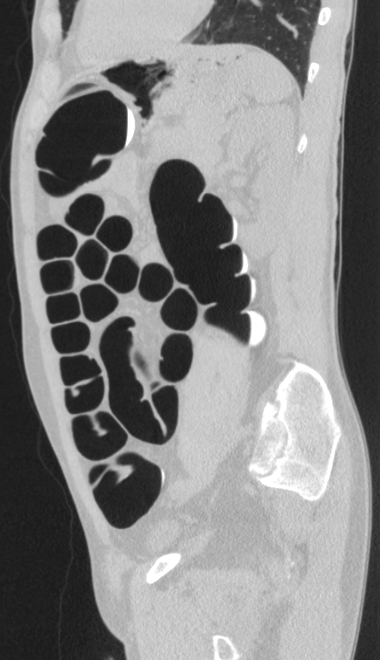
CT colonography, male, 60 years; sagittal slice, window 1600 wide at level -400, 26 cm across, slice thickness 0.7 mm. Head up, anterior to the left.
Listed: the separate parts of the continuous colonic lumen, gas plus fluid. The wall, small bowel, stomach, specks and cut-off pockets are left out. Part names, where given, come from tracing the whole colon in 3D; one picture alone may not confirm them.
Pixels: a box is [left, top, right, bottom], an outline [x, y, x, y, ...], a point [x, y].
Position: supine (face up), as the fluid layers on the posterior side.
The plane lies 6 cm left of the midline. The open lumen of the colon shows in 4 places.
Transverse colon at outline [100, 91, 110, 92, 126, 110, 132, 111, 132, 138, 117, 151, 95, 154, 91, 167, 102, 160, 109, 161, 98, 176, 68, 192, 52, 194, 42, 185, 39, 173, 55, 174, 39, 166, 36, 160, 38, 145, 46, 136, 45, 126, 64, 104]: 4.1 cm wide, about 5% fluid, tagged (1060 HU), up to 7 mm deep, fluid at [125, 110, 134, 141]. Sigmoid colon at [90, 466, 105, 481]: 0.6 cm wide, no fluid. Sigmoid colon at outline [125, 454, 137, 455, 151, 463, 164, 473, 164, 480, 146, 512, 129, 526, 117, 527, 107, 519, 95, 498, 94, 490, 107, 472, 114, 472, 116, 484, 133, 473, 133, 464, 122, 464, 119, 461]: 2.8 cm wide, a little fluid, up to 3 mm deep, fluid at [160, 472, 164, 485]. Descending colon at outline [170, 160, 185, 161, 198, 171, 203, 181, 198, 202, 205, 194, 213, 195, 230, 218, 236, 220, 236, 239, 221, 242, 217, 247, 235, 245, 247, 254, 247, 270, 233, 274, 245, 275, 248, 283, 248, 301, 238, 313, 260, 318, 259, 337, 252, 337, 248, 330, 244, 338, 223, 325, 209, 322, 206, 312, 218, 303, 200, 302, 189, 284, 176, 278, 161, 245, 150, 201, 156, 173]: 4.2 cm wide, 5% of it is fluid, tagged (790 HU), up to 9 mm deep, fluid at [230, 219, 237, 239], [238, 253, 247, 272] and [248, 314, 260, 337].